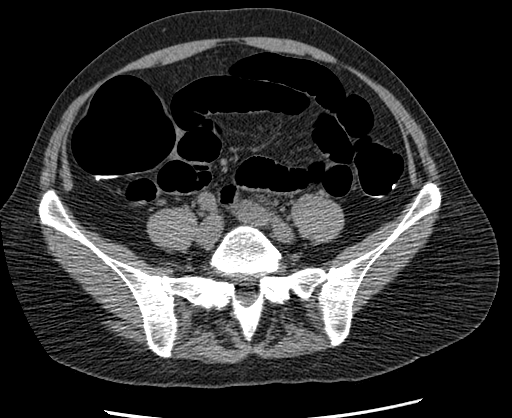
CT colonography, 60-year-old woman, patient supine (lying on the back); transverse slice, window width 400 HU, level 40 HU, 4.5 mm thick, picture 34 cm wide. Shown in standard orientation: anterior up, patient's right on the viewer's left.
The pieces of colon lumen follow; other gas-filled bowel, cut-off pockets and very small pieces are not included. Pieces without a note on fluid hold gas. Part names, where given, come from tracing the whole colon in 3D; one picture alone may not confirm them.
In pixels: boxes by their left, top, right and bottom edges, outlines as x,y pairs in turn, points as (x, y).
The slice lies about 4 cm below the top of the iliac crests. 2 separate pieces of colon lumen.
| Part | Side | Place | Width | Content |
| --- | --- | --- | --- | --- |
| upper cecum or lowest ascending colon | on the patient's right | (l=73, t=77, r=174, b=178) | 5.2 cm | a little fluid, contrast-tagged, about 290 HU, up to 3 mm deep, fluid at (l=94, t=174, r=118, b=178) |
| junction of the sigmoid and descending colon | on the patient's left | (l=355, t=145, r=402, b=194) | 2.2 cm | gas |